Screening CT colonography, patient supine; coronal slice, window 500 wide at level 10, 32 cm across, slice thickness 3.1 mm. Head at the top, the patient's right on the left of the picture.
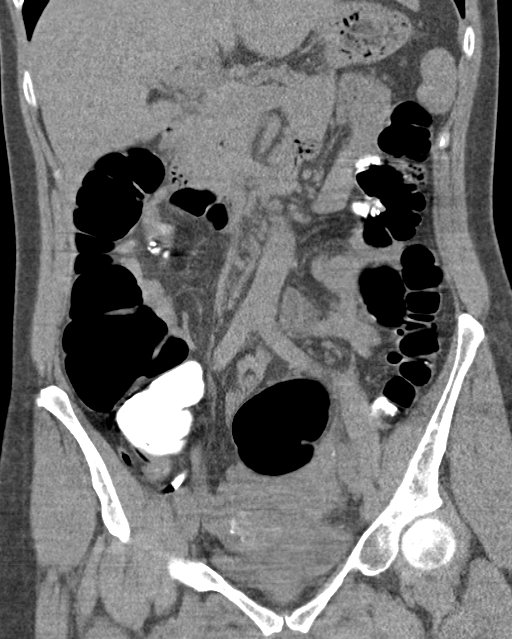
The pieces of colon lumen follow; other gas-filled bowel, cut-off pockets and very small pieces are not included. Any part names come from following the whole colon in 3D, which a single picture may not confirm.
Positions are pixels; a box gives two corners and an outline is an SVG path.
The open lumen of the colon shows in 15 places.
1. Ascending colon, on the patient's right: outline M110 267H120L131 274L140 301L90 314L133 316L150 312L164 324L165 331L158 333L142 373L130 381L110 408L96 410L80 396L68 373L66 360L73 351L66 350L64 338L74 320L73 291L78 278Z; 4.5 cm wide; gas only.
2. Ascending colon, on the patient's right: outline M136 152L156 158L162 174L152 190H145L135 179H129L139 193L133 194L134 202L140 204L132 225L117 238L81 229L75 222V212L81 207L77 199L80 190L87 186L86 177L94 172L114 181L117 176L100 169L99 163L110 156L129 158Z; 3.4 cm wide; gas only.
3. Ascending colon, on the patient's right: x1=77 y1=235 x2=110 y2=250; 0.8 cm wide; gas-filled, no fluid.
4. Ascending colon, on the patient's right: x1=77 y1=255 x2=107 y2=271; 0.9 cm wide; gas only.
5. Cecum, on the patient's right: outline M188 362L199 366L202 393L197 401L182 407L191 416L182 444L177 451L164 454L142 451L126 438L116 420L117 413L128 400L150 392L161 376Z; 3.8 cm wide; fluid-filled, almost no gas, contrast-tagged, about 890 HU.
6. Cecum, on the patient's right: outline M170 341L183 342L186 347L185 356L179 363L150 375L148 371L155 364L161 352Z; 1.3 cm wide; gas only.
7. Sigmoid colon, near the midline: x1=233 y1=381 x2=326 y2=472; 4.1 cm wide; filled with gas.
8. Transverse colon, on the patient's left: outline M367 154L380 157L402 185L411 186L409 194L421 195L423 206L408 209L419 218L408 238H395L391 230L382 225L389 241L385 244L373 243L366 235L369 221L353 211V203L366 202L381 214L387 212L380 196L369 195L358 183L357 175L364 171L357 163Z; 2.0 cm wide; 20% of it is fluid, contrast-tagged, about 490 HU, fluid at x1=357 y1=156 x2=386 y2=171 and x1=352 y1=203 x2=380 y2=218.
9. Sigmoid colon, on the patient's left: x1=364 y1=270 x2=403 y2=320; 2.2 cm wide; filled with gas.
10. Descending colon, on the patient's left: x1=379 y1=103 x2=428 y2=155; 1.8 cm wide; no fluid.
11. Sigmoid colon, on the patient's left: x1=385 y1=378 x2=412 y2=405; 1.3 cm wide; filled with gas.
12. Junction of the sigmoid and descending colon, on the patient's left: x1=401 y1=334 x2=437 y2=354; 1.0 cm wide; gas-filled, no fluid.
13. Junction of the sigmoid and descending colon, on the patient's left: x1=401 y1=364 x2=428 y2=383; 1.1 cm wide; no fluid.
14. Descending colon, on the patient's left: x1=402 y1=246 x2=439 y2=287; 1.9 cm wide; gas-filled, no fluid.
15. Descending colon near the sigmoid colon, on the patient's left: x1=408 y1=293 x2=437 y2=310; 1.1 cm wide; gas-filled, no fluid.